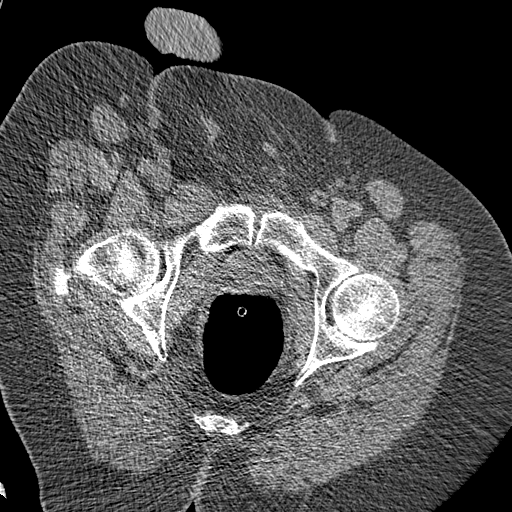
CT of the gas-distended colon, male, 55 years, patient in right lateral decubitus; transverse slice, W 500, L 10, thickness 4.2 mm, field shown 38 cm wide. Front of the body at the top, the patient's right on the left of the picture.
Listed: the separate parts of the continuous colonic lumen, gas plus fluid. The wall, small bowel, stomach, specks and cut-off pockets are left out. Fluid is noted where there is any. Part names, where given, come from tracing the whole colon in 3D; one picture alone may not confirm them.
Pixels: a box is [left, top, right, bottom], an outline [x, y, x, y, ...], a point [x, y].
The slice lies about 16 cm below the top of the iliac crests. One piece of colon lumen.
Rectum, near the midline, at [204, 295, 281, 393]: 5.6 cm wide, gas, with bright residue at its wall.
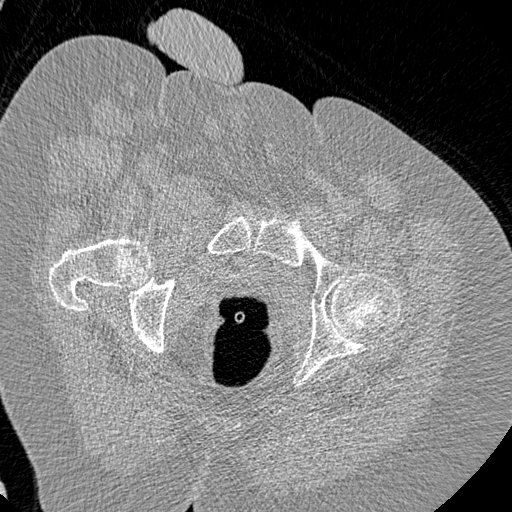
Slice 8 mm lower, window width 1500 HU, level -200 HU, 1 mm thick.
Colon lumen: one piece.
Rectum, near the midline, at [213, 297, 270, 386]: 4.0 cm wide, gas, with bright residue at its wall.
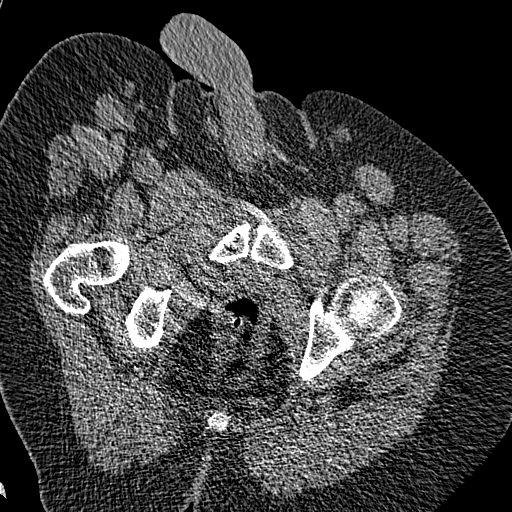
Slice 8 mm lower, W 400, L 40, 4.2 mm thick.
Colon lumen: one piece.
Rectum, near the midline, at [235, 299, 255, 319]: 0.8 cm wide.